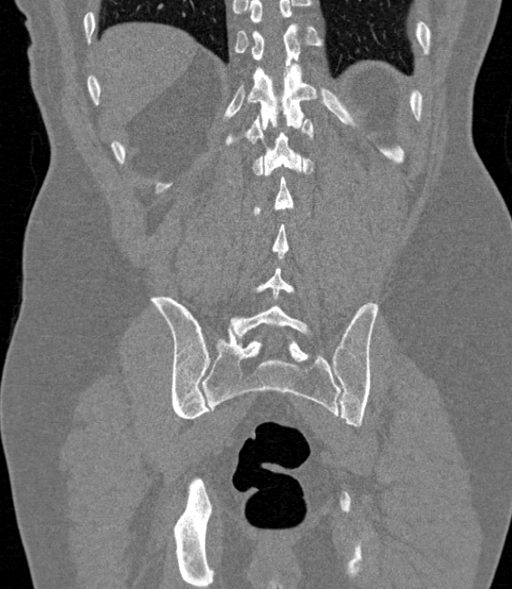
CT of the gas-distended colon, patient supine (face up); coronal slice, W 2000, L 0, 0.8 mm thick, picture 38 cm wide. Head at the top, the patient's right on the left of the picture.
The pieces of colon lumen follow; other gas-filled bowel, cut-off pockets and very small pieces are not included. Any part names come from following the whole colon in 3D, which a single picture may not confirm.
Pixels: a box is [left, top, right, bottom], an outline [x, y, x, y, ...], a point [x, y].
Colon lumen: one piece.
1. Rectum near the sigmoid colon, near the midline: [233, 422, 309, 527]; 3.5 cm wide; no fluid.